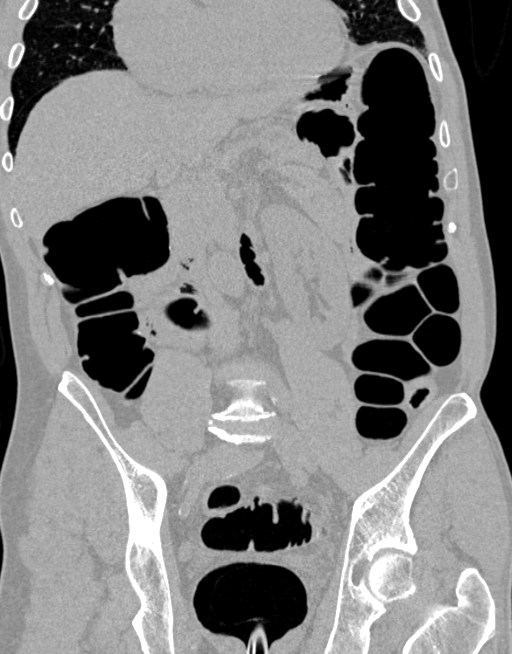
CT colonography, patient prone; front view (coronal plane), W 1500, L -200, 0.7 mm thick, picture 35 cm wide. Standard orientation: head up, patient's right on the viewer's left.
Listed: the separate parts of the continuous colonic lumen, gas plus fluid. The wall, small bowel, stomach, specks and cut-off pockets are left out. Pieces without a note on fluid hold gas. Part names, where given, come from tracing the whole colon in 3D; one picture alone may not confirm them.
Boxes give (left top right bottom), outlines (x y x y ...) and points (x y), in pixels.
Colon lumen: 9 pieces.
1. Hepatic flexure, on the patient's right: (44 197 168 302); 4.7 cm wide.
2. Ascending colon near the hepatic flexure, on the patient's right: outline (120 291 127 292 131 296 131 307 112 309 102 311 101 313 83 316 79 316 76 313 76 309 80 305 99 300 100 298 104 298); 1.2 cm wide.
3. Ascending colon, on the patient's right: (78 311 153 391); 3.7 cm wide.
4. Cecum-ascending junction, on the patient's right: (126 369 150 398); 0.7 cm wide.
5. Rectum near the sigmoid colon, across the midline: (194 563 306 646); 4.6 cm wide; gas, with bright residue at its wall.
6. Sigmoid colon, across the midline: outline (256 497 259 507 270 505 273 524 279 522 280 503 290 503 296 509 300 507 301 523 304 525 307 522 310 526 308 541 303 537 300 544 296 541 292 544 290 540 285 547 273 550 257 550 253 538 249 539 245 549 208 547 202 537 205 524 212 518 224 518 237 509 249 508 253 511); 2.4 cm wide.
7. Sigmoid colon, near the midline: (208 486 239 507); 1.2 cm wide.
8. Splenic flexure running into the transverse colon, on the patient's left: (353 48 446 270); 4.8 cm wide.
9. Junction of the sigmoid and descending colon, on the patient's left: (410 390 428 406); 0.6 cm wide.